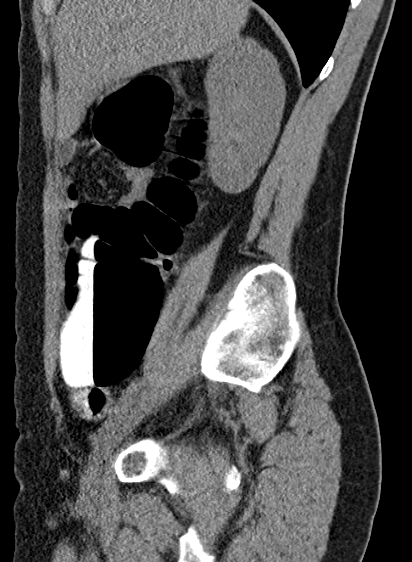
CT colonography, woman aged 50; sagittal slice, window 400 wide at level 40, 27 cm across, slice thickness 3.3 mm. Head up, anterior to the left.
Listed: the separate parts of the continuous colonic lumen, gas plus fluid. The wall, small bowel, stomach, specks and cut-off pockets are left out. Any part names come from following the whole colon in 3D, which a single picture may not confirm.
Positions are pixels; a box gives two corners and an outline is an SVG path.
Patient prone (face down): fluid settles along the anterior wall.
The plane lies 7 cm right of the midline. The open lumen of the colon shows in 7 places.
1. Cecum near the ascending colon: x1=61 y1=209 x2=160 y2=383; 5.4 cm wide; about 30% fluid, tagged (310 HU), up to 28 mm deep, fluid at x1=61 y1=237 x2=102 y2=382.
2. Transverse colon running into the hepatic flexure: x1=94 y1=77 x2=171 y2=164; 4.1 cm wide; gas only.
3. Ascending colon near the cecum: outline M140 203L148 204L177 226L179 230L178 240L170 251L159 250L142 229L133 212L135 206Z; 1.9 cm wide; gas only.
4. Ascending colon: x1=150 y1=180 x2=193 y2=220; 1.9 cm wide; no fluid.
5. Ascending colon: x1=174 y1=162 x2=192 y2=175; 0.8 cm wide; no fluid.
6. Ascending colon near the hepatic flexure: x1=181 y1=141 x2=200 y2=156; 0.9 cm wide; gas only.
7. Ascending colon near the hepatic flexure: x1=185 y1=130 x2=202 y2=139; 0.5 cm wide; gas only.